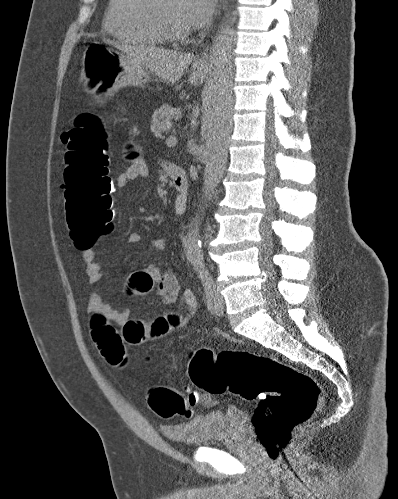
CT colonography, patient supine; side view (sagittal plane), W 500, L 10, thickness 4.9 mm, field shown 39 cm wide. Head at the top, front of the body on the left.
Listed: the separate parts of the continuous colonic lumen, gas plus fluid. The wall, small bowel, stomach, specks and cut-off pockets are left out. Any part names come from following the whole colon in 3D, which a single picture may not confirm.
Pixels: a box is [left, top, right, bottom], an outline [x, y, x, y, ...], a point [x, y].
The plane lies in the midline. 4 separate pieces of colon lumen.
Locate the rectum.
Rectum near the sigmoid colon, outline [202, 350, 211, 352, 213, 369, 222, 352, 243, 353, 306, 377, 318, 390, 313, 409, 293, 425, 283, 443, 273, 411, 266, 403, 268, 397, 282, 397, 283, 392, 266, 389, 247, 398, 239, 391, 231, 391, 229, 383, 220, 392, 199, 386, 192, 380, 189, 368], 3.8 cm wide, gas-filled; some tagged residue lies along the wall; outline [260, 405, 262, 407, 263, 415, 266, 418, 265, 419, 267, 421, 268, 427, 272, 435, 271, 437, 273, 440, 273, 446, 277, 452, 274, 458, 269, 455, 268, 451, 270, 450, 270, 448, 269, 447, 268, 449, 268, 447, 264, 445, 264, 441, 260, 439, 256, 429, 257, 428, 253, 422, 255, 413], 1.3 cm wide, gas, with bright residue at its wall.
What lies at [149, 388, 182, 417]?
Sigmoid colon, 2.4 cm wide, filled with gas.
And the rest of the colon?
Transverse colon, [61, 114, 111, 248], 3.8 cm wide, gas, with bright residue at its wall.